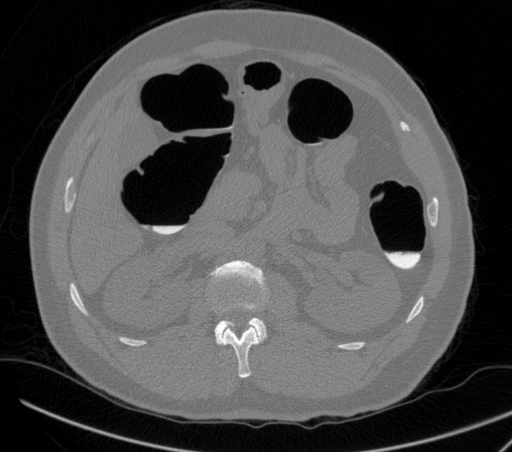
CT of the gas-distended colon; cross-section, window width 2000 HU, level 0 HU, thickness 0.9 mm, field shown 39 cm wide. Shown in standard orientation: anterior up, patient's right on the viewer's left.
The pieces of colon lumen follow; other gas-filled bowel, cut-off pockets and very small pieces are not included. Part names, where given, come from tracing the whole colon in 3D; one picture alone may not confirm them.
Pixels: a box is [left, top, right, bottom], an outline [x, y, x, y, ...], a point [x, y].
Position: supine (face up), as the fluid layers on the posterior side.
Height: about 9 cm above the top of the iliac crests. The open lumen of the colon shows in 4 places.
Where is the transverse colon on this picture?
On the patient's right, [141, 64, 233, 131], 4.3 cm wide, gas only; on the patient's left, [288, 79, 352, 142], 4.2 cm wide, gas only.
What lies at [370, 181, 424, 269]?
Descending colon near the splenic flexure, 3.8 cm wide, fluid fills about 15%, contrast-tagged, about 820 HU, up to 16 mm deep, fluid at [384, 249, 419, 269].
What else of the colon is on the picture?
Right colic (hepatic) flexure running into the ascending colon, on the patient's right, outline [227, 133, 230, 143, 228, 151, 221, 155, 221, 167, 184, 226, 169, 234, 143, 227, 123, 202, 128, 174, 136, 171, 142, 176, 145, 171, 141, 163, 171, 141, 185, 144, 185, 137], 5.0 cm wide, fluid fills about 5%, tagged (670 HU), up to 9 mm deep, fluid at [142, 223, 184, 234].